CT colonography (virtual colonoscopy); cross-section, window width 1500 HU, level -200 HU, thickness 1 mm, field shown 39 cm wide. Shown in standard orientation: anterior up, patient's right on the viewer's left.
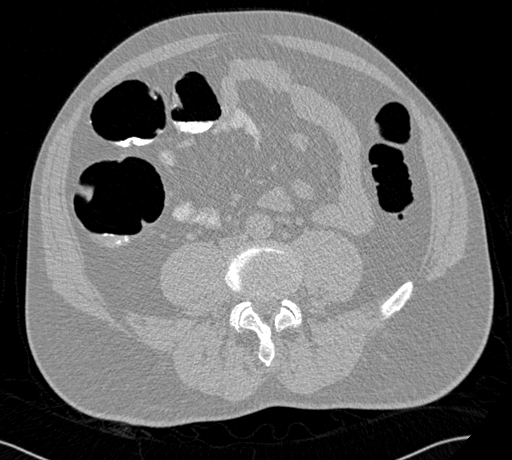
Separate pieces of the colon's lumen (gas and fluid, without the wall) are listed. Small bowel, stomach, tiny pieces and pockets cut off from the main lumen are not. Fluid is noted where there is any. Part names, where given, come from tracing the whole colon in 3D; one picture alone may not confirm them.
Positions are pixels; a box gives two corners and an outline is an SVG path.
Patient supine (face up): fluid settles along the posterior wall.
Level: at the iliac crests. Colon lumen: 5 pieces.
Ascending colon near the cecum, on the patient's right, at x1=74 y1=157 x2=164 y2=244: 4.6 cm wide, fluid fills about 5%, about 150 HU, up to 10 mm deep, fluid at x1=92 y1=232 x2=133 y2=244. Transverse colon, on the patient's right, at x1=91 y1=80 x2=164 y2=146: 4.4 cm wide, 5% of it is fluid, tagged bright, near 860 HU, up to 8 mm deep, fluid at x1=112 y1=136 x2=152 y2=146. Transverse colon, on the patient's right, at x1=172 y1=72 x2=220 y2=132: 2.7 cm wide, fluid fills about 20%, tagged (950 HU), up to 10 mm deep, fluid at x1=175 y1=120 x2=216 y2=132. Sigmoid-descending junction, on the patient's left, at x1=369 y1=144 x2=412 y2=211: 2.4 cm wide. Descending colon, on the patient's left, at x1=375 y1=103 x2=409 y2=142: 2.3 cm wide.